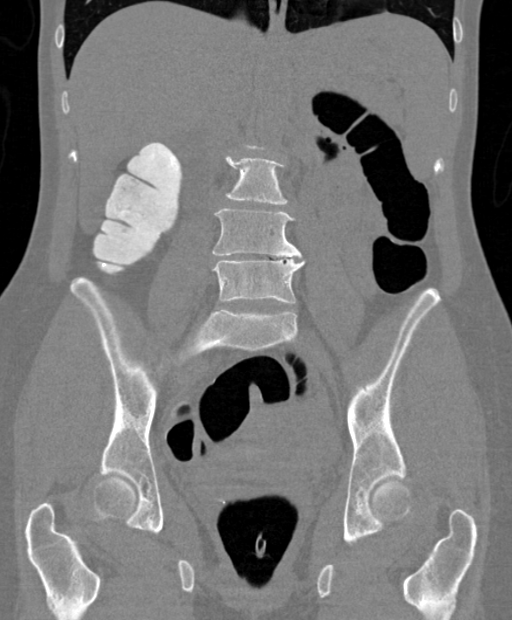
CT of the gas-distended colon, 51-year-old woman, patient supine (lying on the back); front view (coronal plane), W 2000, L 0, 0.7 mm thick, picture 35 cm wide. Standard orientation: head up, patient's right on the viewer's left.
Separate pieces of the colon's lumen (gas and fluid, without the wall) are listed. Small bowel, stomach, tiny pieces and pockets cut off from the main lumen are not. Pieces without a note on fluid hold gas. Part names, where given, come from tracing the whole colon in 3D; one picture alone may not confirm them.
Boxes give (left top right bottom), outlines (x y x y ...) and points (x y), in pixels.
8 separate pieces of colon lumen.
1. Ascending colon, on the patient's right: outline (146 145 166 146 181 165 177 215 151 251 109 273 98 267 93 252 95 237 102 232 103 221 114 218 108 215 106 206 117 179 127 174 143 180 128 170 128 163); 4.1 cm wide; fluid-filled, almost no gas, tagged bright, near 660 HU.
2. Sigmoid colon, on the patient's right: (167 420 192 460); 1.7 cm wide.
3. Sigmoid colon, near the midline: outline (255 357 268 357 280 365 287 379 288 397 265 401 259 386 251 380 247 387 248 410 243 419 228 435 213 440 200 415 204 393 229 368); 3.2 cm wide.
4. Rectum, near the midline: (218 497 296 584); 4.5 cm wide.
5. Sigmoid colon, on the patient's left: (293 361 304 378); 0.7 cm wide.
6. Descending colon, on the patient's left: outline (321 92 347 97 361 106 364 111 353 120 348 128 339 134 322 123 319 116 313 110 313 99); 2.3 cm wide.
7. Descending colon, on the patient's left: outline (369 115 376 116 394 133 407 170 426 190 429 213 420 239 401 239 389 231 383 202 361 163 361 158 378 145 357 152 348 142 348 133); 3.1 cm wide.
8. Descending colon, on the patient's left: (373 236 425 293); 3.0 cm wide.